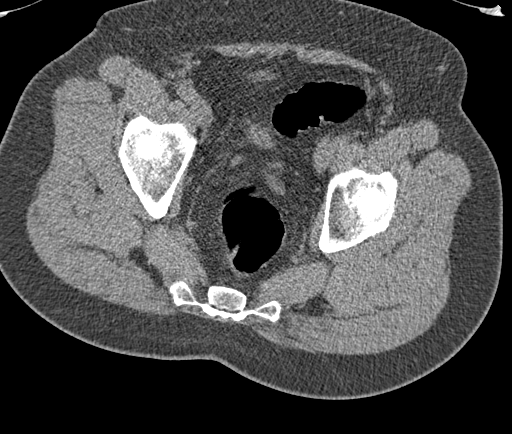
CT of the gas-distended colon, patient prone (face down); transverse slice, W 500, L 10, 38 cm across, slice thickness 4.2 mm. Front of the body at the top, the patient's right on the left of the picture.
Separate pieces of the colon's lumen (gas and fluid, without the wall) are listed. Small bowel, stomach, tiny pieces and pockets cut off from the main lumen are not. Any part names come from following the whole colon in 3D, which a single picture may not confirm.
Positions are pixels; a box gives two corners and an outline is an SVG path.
The slice lies about 11 cm below the iliac crests. Colon lumen: 2 pieces.
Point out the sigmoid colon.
On the patient's left, outline M311 83L352 87L360 93L361 101L342 118L328 119L324 113H320L317 115V125L298 127L291 134L279 130L273 122L277 107L288 96L296 95Z, 2.5 cm wide, gas-filled, no fluid.
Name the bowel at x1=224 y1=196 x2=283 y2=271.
Rectum near the sigmoid colon, 3.0 cm wide, filled with gas.